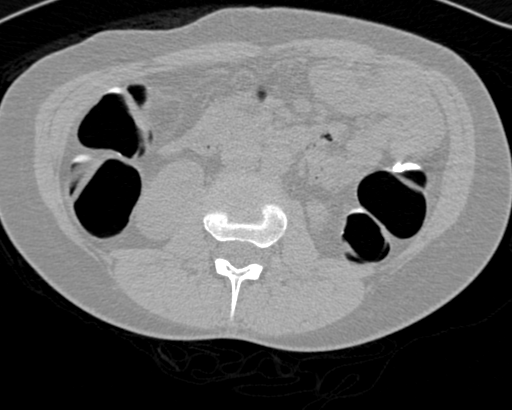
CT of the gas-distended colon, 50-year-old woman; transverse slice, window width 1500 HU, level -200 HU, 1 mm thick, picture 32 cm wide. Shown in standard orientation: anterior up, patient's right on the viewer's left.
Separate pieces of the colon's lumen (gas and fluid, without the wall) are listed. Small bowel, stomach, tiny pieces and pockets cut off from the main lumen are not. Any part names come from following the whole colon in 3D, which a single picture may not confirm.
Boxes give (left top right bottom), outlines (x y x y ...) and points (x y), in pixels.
The fluid lies against the anterior wall of the bowel, so the patient is prone (lying on the front).
Level: about 7 cm above the top of the iliac crests. Colon lumen: 5 pieces.
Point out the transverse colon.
On the patient's right, outline (114 87 121 89 117 96 136 129 137 147 129 157 113 148 87 146 78 136 82 121 103 98 106 91), 2.8 cm wide, fluid fills about 5%, contrast-tagged, about 440 HU, up to 5 mm deep, fluid at (106 87 121 94); on the patient's right, (128 86 143 102), 0.7 cm wide, no fluid; on the patient's left, (358 163 425 237), 2.8 cm wide, 10% of it is fluid, tagged bright, near 1050 HU, up to 7 mm deep, fluid at (382 163 420 173).
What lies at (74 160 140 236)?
Ascending colon, 3.3 cm wide, gas only.
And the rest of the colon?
Descending colon, on the patient's left, (343 214 388 261), 2.0 cm wide, gas-filled, no fluid.